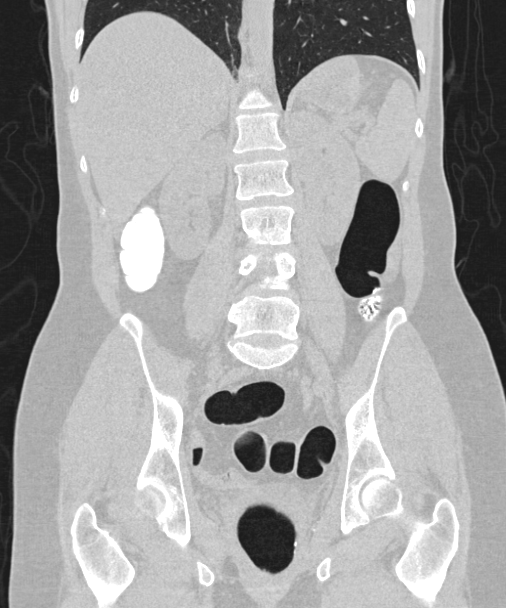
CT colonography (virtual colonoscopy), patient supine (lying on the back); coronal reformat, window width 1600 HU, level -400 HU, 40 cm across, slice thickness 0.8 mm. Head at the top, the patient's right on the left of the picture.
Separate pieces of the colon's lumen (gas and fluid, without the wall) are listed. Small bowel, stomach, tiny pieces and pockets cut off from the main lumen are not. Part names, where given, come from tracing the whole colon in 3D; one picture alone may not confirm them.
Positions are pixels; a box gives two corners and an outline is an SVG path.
The open lumen of the colon shows in 7 places.
| Part | Side | Place | Width | Content |
| --- | --- | --- | --- | --- |
| ascending colon | on the patient's right | x1=119 y1=206 x2=164 y2=292 | 3.4 cm | fluid-filled, almost no gas, tagged (900 HU) |
| sigmoid colon | near the midline | x1=205 y1=382 x2=283 y2=423 | 2.6 cm | filled with gas |
| sigmoid colon | near the midline | x1=235 y1=434 x2=264 y2=471 | 1.9 cm | filled with gas |
| rectum | near the midline | x1=238 y1=507 x2=294 y2=572 | 4.0 cm | gas-filled, no fluid |
| sigmoid colon | near the midline | x1=270 y1=443 x2=294 y2=472 | 1.8 cm | gas-filled, no fluid |
| sigmoid colon | on the patient's left | x1=297 y1=427 x2=334 y2=477 | 2.3 cm | gas-filled, no fluid |
| descending colon | on the patient's left | outline M370 180L392 189L398 208V225L386 249L383 270L366 271L377 278L378 286L358 297L343 288L336 267L360 190Z | 3.5 cm | gas-filled; some tagged residue lies along the wall |